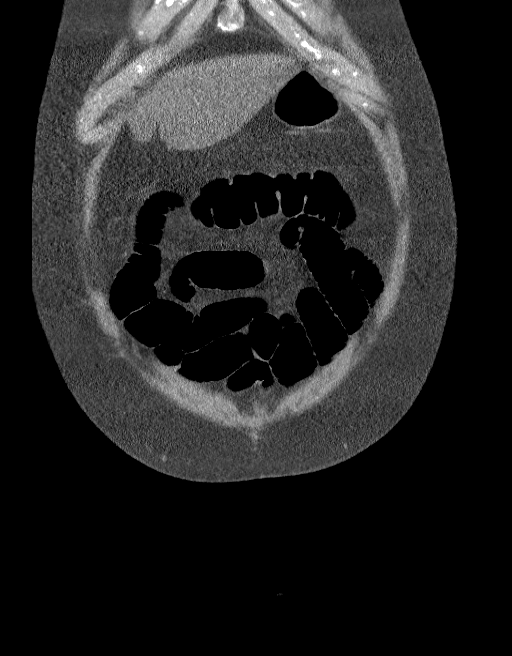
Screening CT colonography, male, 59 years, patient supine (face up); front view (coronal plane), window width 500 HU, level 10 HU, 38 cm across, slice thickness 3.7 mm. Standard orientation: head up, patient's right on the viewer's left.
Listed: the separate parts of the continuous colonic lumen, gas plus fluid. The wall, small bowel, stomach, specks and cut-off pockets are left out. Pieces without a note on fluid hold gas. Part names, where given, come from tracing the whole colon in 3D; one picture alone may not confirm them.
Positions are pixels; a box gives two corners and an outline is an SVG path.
Colon lumen: one piece.
| Part | Side | Place | Width |
| --- | --- | --- | --- |
| loop of colon | near the midline | outline M317 173L333 180L344 202L333 224L327 221L326 212L320 216L319 211L305 210L309 200L305 191L300 210L286 213L276 184L273 190L276 209L261 213L254 196L255 216L248 223L239 214L237 226L218 225L215 208L209 201L210 223L206 224L196 209V203L205 195L204 190L215 183L226 181L231 186L238 178L259 176L274 182L283 177L294 182L302 176L312 181Z | 2.4 cm |